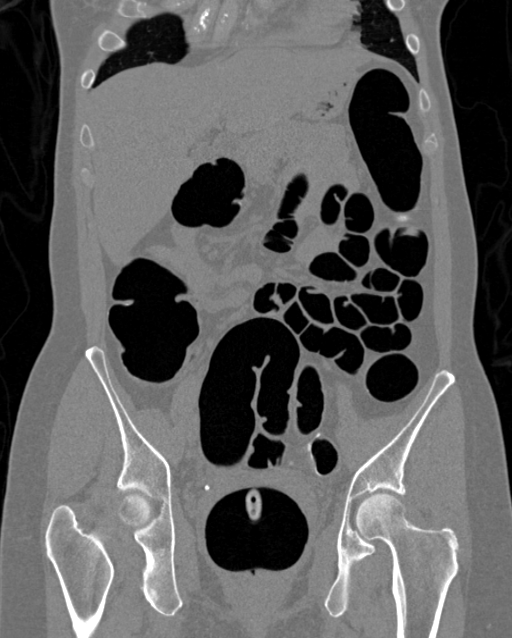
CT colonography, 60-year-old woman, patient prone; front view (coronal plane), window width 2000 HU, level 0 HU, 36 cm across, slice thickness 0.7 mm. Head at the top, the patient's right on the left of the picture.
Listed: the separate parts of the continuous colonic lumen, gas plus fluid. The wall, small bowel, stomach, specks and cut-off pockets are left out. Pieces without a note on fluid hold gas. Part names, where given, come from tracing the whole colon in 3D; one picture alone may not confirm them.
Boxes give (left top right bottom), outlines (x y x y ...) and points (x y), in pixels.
9 separate pieces of colon lumen.
1. Ascending colon near the cecum, on the patient's right: (109 259 198 382); 4.9 cm wide.
2. Hepatic flexure, on the patient's right: (172 158 243 226); 3.5 cm wide.
3. Sigmoid colon near the rectum, near the midline: (199 318 298 464); 3.8 cm wide.
4. Rectum, across the midline: (206 488 307 570); 3.8 cm wide; gas, with bright residue at its wall.
5. Sigmoid colon, on the patient's left: (297 367 322 433); 1.7 cm wide.
6. Sigmoid colon, on the patient's left: (312 440 336 474); 1.5 cm wide; gas, with bright residue at its wall.
7. Left colic (splenic) flexure running into the transverse colon, on the patient's left: (349 69 421 210); 3.8 cm wide.
8. Junction of the sigmoid and descending colon, on the patient's left: (367 354 417 401); 3.1 cm wide.
9. Transverse colon, on the patient's left: (375 229 427 276); 2.5 cm wide.